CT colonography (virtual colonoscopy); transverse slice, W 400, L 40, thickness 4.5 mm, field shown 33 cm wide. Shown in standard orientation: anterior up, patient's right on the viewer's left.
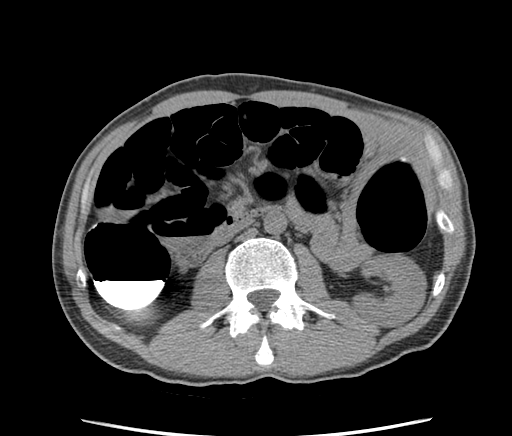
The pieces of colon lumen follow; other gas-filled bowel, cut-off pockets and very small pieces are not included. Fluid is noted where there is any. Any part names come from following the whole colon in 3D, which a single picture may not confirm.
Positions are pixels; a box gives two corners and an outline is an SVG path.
Position: supine (lying on the back), as the fluid layers on the back side.
The slice lies about 8 cm above the iliac crests. 2 separate pieces of colon lumen.
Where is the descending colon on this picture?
On the patient's left, x1=357 y1=167 x2=425 y2=250, 4.3 cm wide.
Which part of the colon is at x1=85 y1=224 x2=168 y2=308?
Ascending colon, 4.4 cm wide, 30% of it is fluid, contrast-tagged, about 1280 HU, up to 21 mm deep, fluid at x1=95 y1=277 x2=163 y2=308.